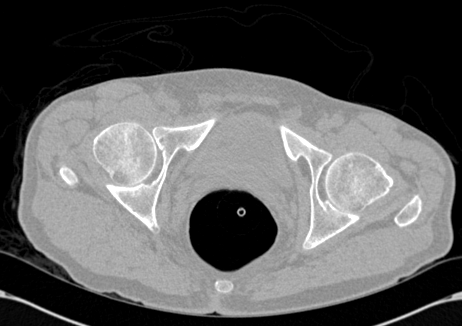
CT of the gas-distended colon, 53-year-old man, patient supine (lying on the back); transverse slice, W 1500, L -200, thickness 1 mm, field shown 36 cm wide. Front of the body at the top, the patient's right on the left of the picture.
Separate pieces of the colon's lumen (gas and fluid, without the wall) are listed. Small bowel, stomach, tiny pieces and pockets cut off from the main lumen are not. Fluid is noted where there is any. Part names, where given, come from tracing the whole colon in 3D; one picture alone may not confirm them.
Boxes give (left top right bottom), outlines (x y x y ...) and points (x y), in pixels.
Level: about 15 cm below the top of the iliac crests. The open lumen of the colon shows in one place.
1. Rectum, near the midline: (190 190 276 270); 5.9 cm wide.